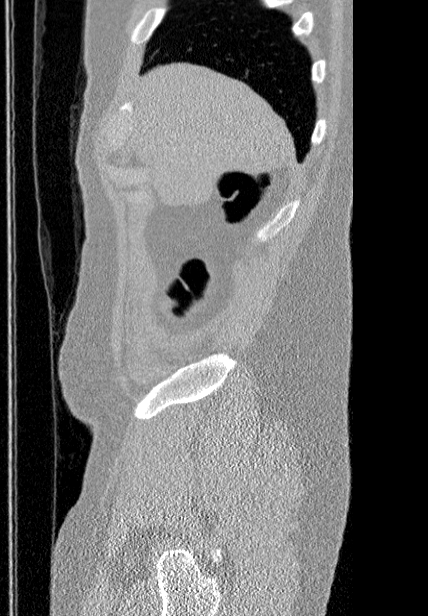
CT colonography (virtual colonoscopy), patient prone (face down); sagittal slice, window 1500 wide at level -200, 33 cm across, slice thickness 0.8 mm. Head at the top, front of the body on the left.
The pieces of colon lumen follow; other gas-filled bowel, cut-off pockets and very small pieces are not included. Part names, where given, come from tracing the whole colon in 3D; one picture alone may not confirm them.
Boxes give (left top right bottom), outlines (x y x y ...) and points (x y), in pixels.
The plane lies 14 cm right of the midline. 3 separate pieces of colon lumen.
1. Colonic loop: outline (176 280 178 280 181 286 192 296 190 301 188 301 188 304 181 311 182 312 180 314 178 312 177 314 173 311 175 307 178 307 180 305 180 303 175 297 170 296 168 294 176 283); 1.0 cm wide; no fluid.
2. Colonic loop: outline (192 260 200 261 208 275 205 281 205 285 204 284 202 287 203 289 199 292 199 296 194 295 186 281 180 275 183 266); 1.8 cm wide; no fluid.
3. Colonic loop: outline (229 173 246 174 259 183 262 180 262 175 266 175 269 182 264 187 258 187 261 192 257 202 247 214 238 221 231 222 226 219 228 216 223 205 226 201 232 202 240 192 236 189 226 197 222 196 219 190 221 179 224 174); 1.5 cm wide; gas only.